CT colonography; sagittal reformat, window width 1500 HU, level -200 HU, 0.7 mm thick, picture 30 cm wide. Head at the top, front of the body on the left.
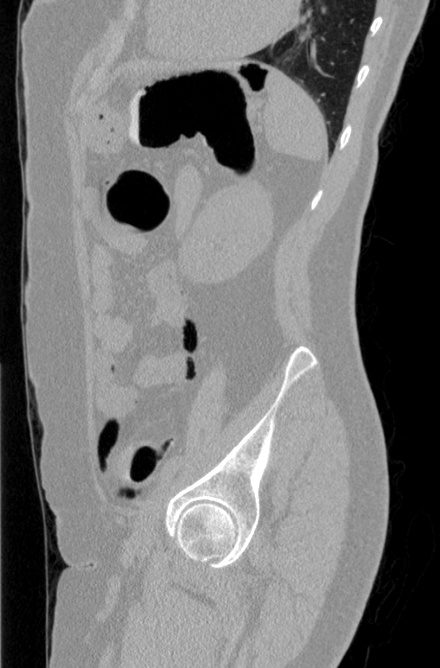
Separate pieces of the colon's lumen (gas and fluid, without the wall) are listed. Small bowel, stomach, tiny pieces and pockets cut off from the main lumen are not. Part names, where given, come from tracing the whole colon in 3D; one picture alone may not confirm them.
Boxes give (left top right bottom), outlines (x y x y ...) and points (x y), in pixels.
The fluid lies against the front wall of the bowel, so the patient is prone (face down).
The plane lies 7 cm left of the midline. Colon lumen: 3 pieces.
1. Transverse colon: (107 171 168 229); 3.5 cm wide; gas-filled, no fluid.
2. Sigmoid colon: outline (143 447 150 448 154 453 155 458 152 470 142 480 138 481 133 478 125 478 116 475 115 459 131 459 132 465 136 453); 1.6 cm wide; 35% of it is fluid, untagged (40 HU), up to 11 mm deep, fluid at (115 459 131 478).
3. Descending colon running into the splenic flexure: outline (204 71 224 72 238 83 253 147 247 170 219 162 214 148 200 131 191 137 180 133 177 139 161 146 143 145 127 133 127 107 137 93 143 93 141 98 146 95 146 88 157 82); 4.2 cm wide; fluid fills about 5%, tagged (240 HU), up to 11 mm deep, fluid at (127 93 143 141).